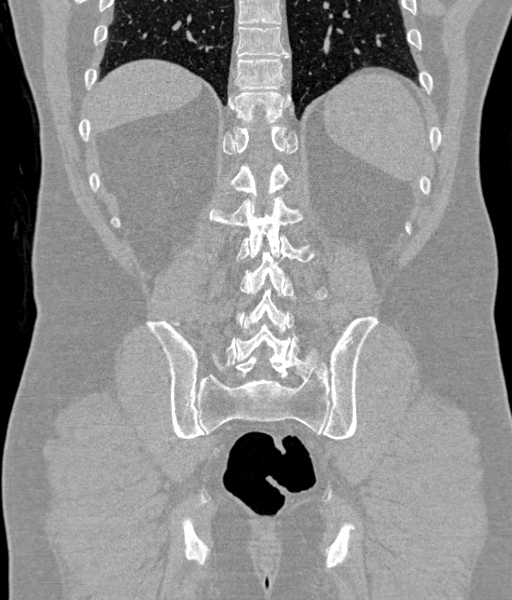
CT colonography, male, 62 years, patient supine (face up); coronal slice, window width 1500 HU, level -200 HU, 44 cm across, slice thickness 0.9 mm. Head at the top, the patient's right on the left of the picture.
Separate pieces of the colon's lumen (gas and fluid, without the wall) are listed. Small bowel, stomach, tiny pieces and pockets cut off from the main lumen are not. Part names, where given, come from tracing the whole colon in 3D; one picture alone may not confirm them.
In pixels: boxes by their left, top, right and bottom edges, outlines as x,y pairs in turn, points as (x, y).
The open lumen of the colon shows in one place.
1. Rectum near the sigmoid colon, near the midline: (l=223, t=432, r=315, b=514); 3.9 cm wide; gas-filled, no fluid.